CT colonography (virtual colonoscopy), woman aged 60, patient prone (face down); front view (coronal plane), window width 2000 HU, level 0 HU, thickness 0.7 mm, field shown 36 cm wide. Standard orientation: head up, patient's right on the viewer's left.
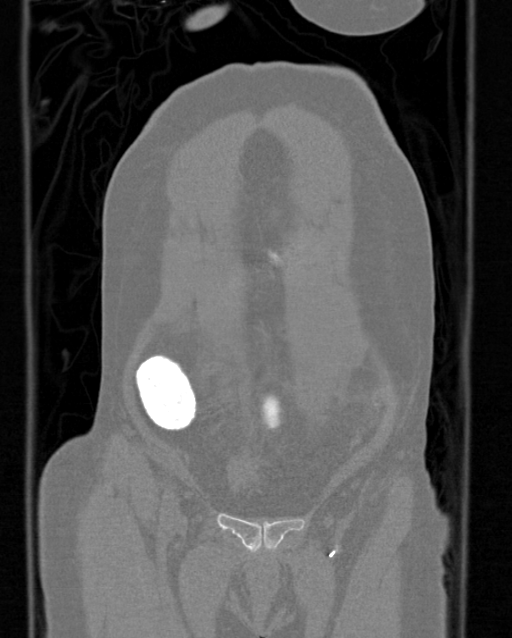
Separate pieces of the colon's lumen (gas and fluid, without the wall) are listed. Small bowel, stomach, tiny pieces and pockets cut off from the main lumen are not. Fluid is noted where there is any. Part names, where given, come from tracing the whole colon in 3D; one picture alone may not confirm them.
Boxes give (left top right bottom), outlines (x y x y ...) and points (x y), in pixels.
Colon lumen: 2 pieces.
1. Cecum, on the patient's right: (136 355 196 426); 3.7 cm wide; fluid-filled, almost no gas, tagged (1340 HU).
2. Sigmoid colon, near the midline: (264 398 278 426); 1.0 cm wide; filled with fluid, tagged bright, near 590 HU.